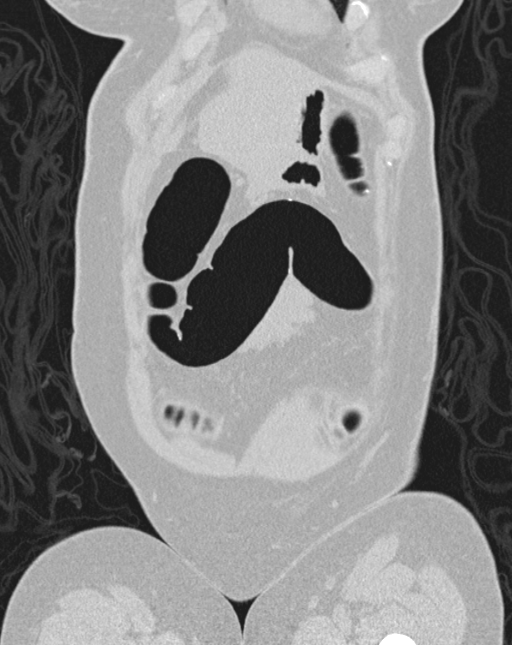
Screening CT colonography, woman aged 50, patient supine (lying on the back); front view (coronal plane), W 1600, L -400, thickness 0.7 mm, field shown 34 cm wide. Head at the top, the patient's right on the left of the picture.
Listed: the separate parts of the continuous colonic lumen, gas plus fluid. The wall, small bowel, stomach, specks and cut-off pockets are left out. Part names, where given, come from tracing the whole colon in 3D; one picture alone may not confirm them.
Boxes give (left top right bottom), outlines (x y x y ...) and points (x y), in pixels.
Colon lumen: 5 pieces.
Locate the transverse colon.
Transverse colon running into the right colic (hepatic) flexure, on the patient's right, (143 159 229 280), 4.2 cm wide, gas-filled, no fluid; across the midline, outline (278 201 309 205 332 223 341 243 368 276 368 302 361 308 343 308 317 296 294 274 294 250 289 245 287 273 272 302 228 355 215 362 188 365 159 349 151 338 151 317 169 318 168 327 181 341 180 322 185 311 193 309 187 303 191 281 202 270 214 268 214 253 231 228 262 205), 4.8 cm wide, gas-filled, no fluid; on the patient's right, (150 283 175 308), 1.5 cm wide, filled with gas; splenic flexure running into the transverse colon, on the patient's left, outline (339 118 346 118 353 124 357 138 355 152 348 155 352 159 356 159 359 163 358 167 360 170 358 176 353 178 346 177 342 171 338 155 331 143 331 129 335 121), 1.7 cm wide, filled with gas.
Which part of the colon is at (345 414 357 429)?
Sigmoid colon, 0.7 cm wide, gas-filled, no fluid.